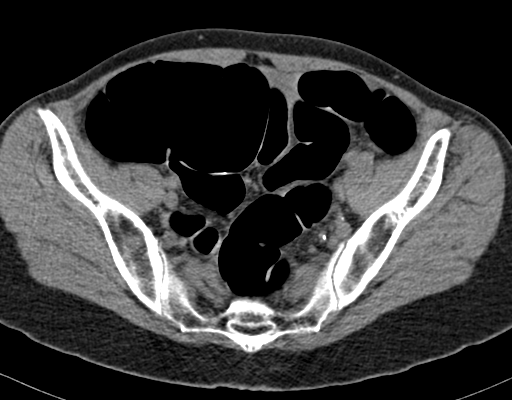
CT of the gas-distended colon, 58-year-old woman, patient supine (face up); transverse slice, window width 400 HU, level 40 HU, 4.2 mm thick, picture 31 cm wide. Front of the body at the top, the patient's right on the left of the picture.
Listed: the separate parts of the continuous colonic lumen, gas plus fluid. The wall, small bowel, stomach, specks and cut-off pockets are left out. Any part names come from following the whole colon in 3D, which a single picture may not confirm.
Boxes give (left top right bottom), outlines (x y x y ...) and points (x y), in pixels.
Height: about 8 cm below the iliac crests. The open lumen of the colon shows in 6 places.
1. Loop of colon, on the patient's right: outline (158 62 215 67 220 70 221 81 226 79 227 68 244 65 257 71 266 84 262 132 254 155 245 166 235 170 203 170 180 157 172 161 211 178 238 176 243 195 228 211 223 210 220 201 212 207 186 191 180 174 170 165 174 153 170 145 164 147 160 161 124 158 98 146 90 134 89 112 93 103 103 97 108 107 113 104 107 90 109 83 142 65 155 68); 5.5 cm wide; gas-filled, no fluid.
2. Loop of colon, on the patient's right: (173 215 202 234); 0.9 cm wide; filled with gas.
3. Loop of colon, near the midline: outline (316 185 321 186 327 201 322 215 309 219 306 225 291 207 300 228 298 233 281 243 259 238 254 241 260 249 278 252 264 271 263 288 235 289 221 271 220 253 236 221 264 197 284 199 297 188); 2.7 cm wide; gas only.
4. Loop of colon, near the midline: (270 266 283 284); 0.6 cm wide; gas only.
5. Loop of colon, on the patient's left: (299 72 366 117); 2.3 cm wide; gas-filled, no fluid.
6. Loop of colon, on the patient's left: (368 98 413 150); 2.5 cm wide; no fluid.